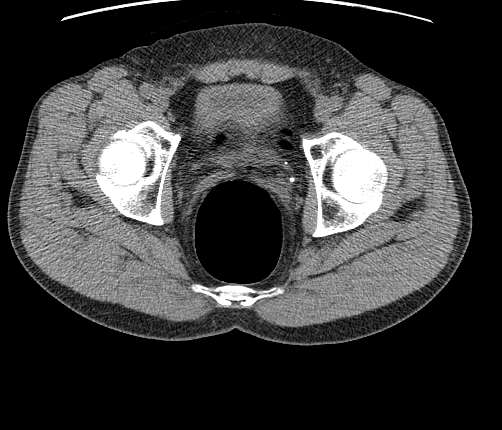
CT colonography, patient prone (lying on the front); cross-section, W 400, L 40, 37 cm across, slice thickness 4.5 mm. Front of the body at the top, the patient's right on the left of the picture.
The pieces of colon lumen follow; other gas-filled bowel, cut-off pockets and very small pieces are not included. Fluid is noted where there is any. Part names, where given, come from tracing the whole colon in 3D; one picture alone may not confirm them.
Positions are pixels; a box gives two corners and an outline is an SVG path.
Level: about 13 cm below the iliac crests. Colon lumen: one piece.
1. Rectum, near the midline: x1=196 y1=183 x2=280 y2=282; 6.3 cm wide.